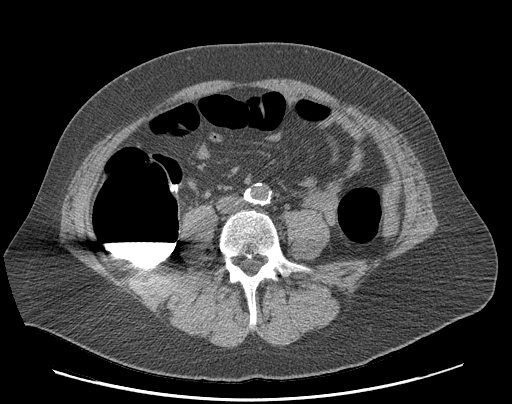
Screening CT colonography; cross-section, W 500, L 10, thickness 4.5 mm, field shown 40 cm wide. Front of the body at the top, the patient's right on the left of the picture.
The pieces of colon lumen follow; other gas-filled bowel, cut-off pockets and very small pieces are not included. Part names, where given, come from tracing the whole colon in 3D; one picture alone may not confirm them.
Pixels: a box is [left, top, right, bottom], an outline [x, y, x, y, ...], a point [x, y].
Position: supine (lying on the back), as the fluid layers on the posterior side.
Height: at the iliac crests. 3 separate pieces of colon lumen.
Cecum near the ascending colon, on the patient's right, at [93, 167, 177, 266]: 6.0 cm wide, about 30% fluid, tagged (1840 HU), up to 28 mm deep, fluid at [100, 231, 176, 266]. Upper cecum or lowest ascending colon, on the patient's right, at [106, 149, 145, 168]: 1.3 cm wide, filled with gas. Descending colon, on the patient's left, at [339, 189, 379, 241]: 3.2 cm wide, gas only.